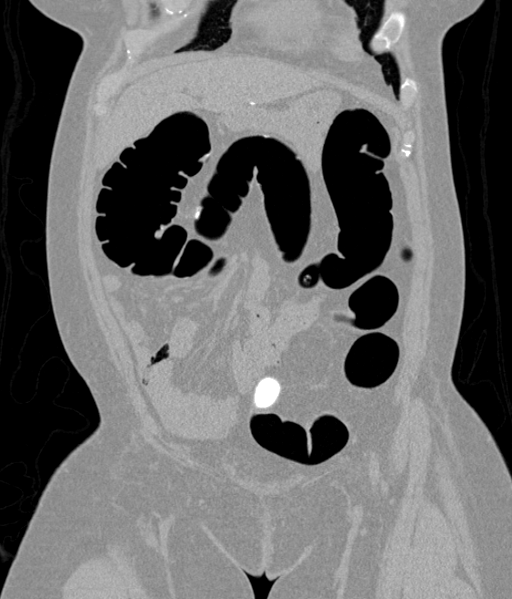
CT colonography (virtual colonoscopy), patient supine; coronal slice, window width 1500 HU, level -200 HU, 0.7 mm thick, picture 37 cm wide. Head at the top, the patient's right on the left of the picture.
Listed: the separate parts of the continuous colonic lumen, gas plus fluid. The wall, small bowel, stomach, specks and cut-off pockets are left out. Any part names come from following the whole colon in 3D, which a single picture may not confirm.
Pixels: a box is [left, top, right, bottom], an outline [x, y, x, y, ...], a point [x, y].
Colon lumen: 8 pieces.
1. Transverse colon running into the hepatic flexure, on the patient's right: outline [185, 112, 206, 125, 209, 150, 197, 159, 201, 165, 196, 173, 177, 172, 186, 178, 186, 183, 183, 187, 169, 187, 180, 193, 179, 201, 169, 202, 176, 206, 175, 214, 153, 233, 154, 238, 160, 239, 175, 225, 185, 231, 185, 240, 170, 271, 140, 275, 132, 270, 134, 261, 120, 266, 111, 259, 102, 247, 110, 240, 98, 237, 97, 217, 106, 216, 97, 210, 99, 194, 103, 188, 112, 189, 103, 184, 103, 178, 115, 163, 127, 167, 120, 158, 124, 149, 135, 149, 134, 143, 146, 138, 166, 118]; 4.4 cm wide; filled with gas.
2. Transverse colon, on the patient's right: outline [190, 240, 197, 240, 208, 247, 211, 251, 211, 257, 204, 266, 193, 274, 189, 276, 177, 276, 174, 274, 175, 268, 179, 264, 184, 250]; 1.9 cm wide; no fluid.
3. Transverse colon, across the midline: outline [254, 136, 272, 138, 284, 145, 301, 164, 307, 178, 308, 232, 300, 253, 290, 260, 284, 257, 273, 232, 256, 165, 249, 181, 246, 180, 247, 192, 231, 211, 223, 232, 209, 237, 196, 227, 195, 213, 210, 196, 208, 187, 220, 159, 235, 142]; 3.3 cm wide; almost all gas.
4. Sigmoid colon, on the patient's left: [251, 414, 347, 464]; 2.5 cm wide; filled with gas.
5. Sigmoid colon, near the midline: [252, 378, 280, 409]; 1.7 cm wide; filled with fluid, tagged bright, near 880 HU.
6. Splenic flexure running into the transverse colon, on the patient's left: outline [355, 110, 372, 114, 388, 137, 389, 152, 385, 156, 368, 151, 367, 143, 358, 152, 383, 164, 374, 173, 383, 175, 390, 193, 389, 245, 376, 267, 347, 286, 331, 287, 319, 274, 313, 285, 304, 286, 300, 276, 306, 268, 318, 266, 331, 254, 345, 258, 338, 248, 341, 228, 325, 182, 322, 155, 335, 118, 344, 111]; 4.1 cm wide; gas-filled, no fluid.
7. Junction of the sigmoid and descending colon, on the patient's left: [345, 333, 398, 387]; 3.4 cm wide; filled with gas.
8. Sigmoid colon, on the patient's left: [349, 276, 397, 328]; 3.1 cm wide; gas-filled, no fluid.